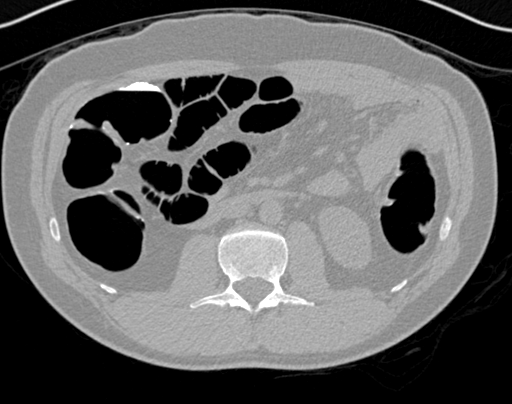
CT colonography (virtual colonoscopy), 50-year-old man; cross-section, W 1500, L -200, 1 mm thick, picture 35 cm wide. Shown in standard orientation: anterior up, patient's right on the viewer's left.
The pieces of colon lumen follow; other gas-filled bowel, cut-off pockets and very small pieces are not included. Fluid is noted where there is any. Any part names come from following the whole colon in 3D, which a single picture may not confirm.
Positions are pixels; a box gives two corners and an outline is an SVG path.
Patient prone (lying on the front): fluid settles along the front wall.
The slice lies about 8 cm above the iliac crests. Colon lumen: 5 pieces.
Transverse colon, on the patient's right, at x1=63 y1=129 x2=120 y2=187: 3.2 cm wide. Ascending colon, on the patient's right, at x1=67 y1=195 x2=143 y2=270: 4.1 cm wide. Transverse colon, on the patient's right, at outline M135 82L157 87L168 104L169 124L164 131L130 142L108 119L97 127L82 117H75L88 102Z: 3.7 cm wide, about 10% fluid, tagged bright, near 1340 HU, up to 8 mm deep, fluid at x1=116 y1=82 x2=159 y2=92. Ascending colon, on the patient's right, at x1=115 y1=191 x2=138 y2=211: 0.5 cm wide. Descending colon, on the patient's left, at x1=381 y1=151 x2=434 y2=252: 2.8 cm wide.